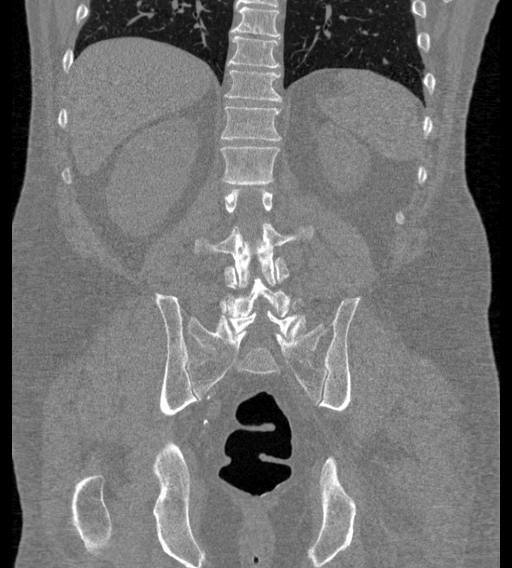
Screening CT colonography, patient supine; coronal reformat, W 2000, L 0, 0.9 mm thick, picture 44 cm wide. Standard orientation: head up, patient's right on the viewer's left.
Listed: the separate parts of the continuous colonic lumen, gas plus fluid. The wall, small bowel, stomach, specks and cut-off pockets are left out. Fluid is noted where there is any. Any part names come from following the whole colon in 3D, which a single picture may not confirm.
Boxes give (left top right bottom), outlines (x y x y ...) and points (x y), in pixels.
One piece of colon lumen.
1. Colonic loop, near the midline: outline (263 392 272 397 286 418 290 454 282 458 259 452 257 457 261 462 289 467 290 473 270 490 253 494 219 474 222 467 232 461 225 452 232 433 275 430 272 422 243 424 236 416 242 402); 3.0 cm wide.